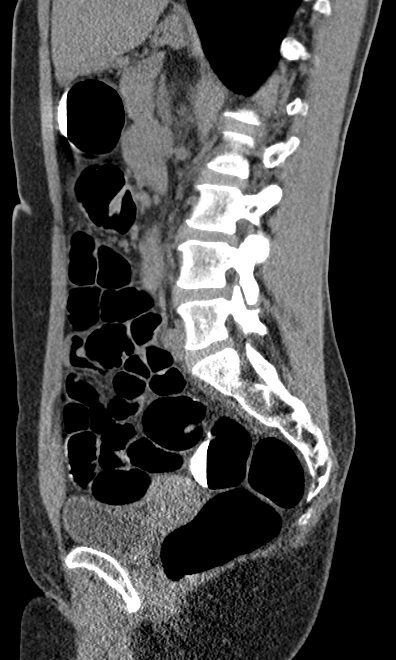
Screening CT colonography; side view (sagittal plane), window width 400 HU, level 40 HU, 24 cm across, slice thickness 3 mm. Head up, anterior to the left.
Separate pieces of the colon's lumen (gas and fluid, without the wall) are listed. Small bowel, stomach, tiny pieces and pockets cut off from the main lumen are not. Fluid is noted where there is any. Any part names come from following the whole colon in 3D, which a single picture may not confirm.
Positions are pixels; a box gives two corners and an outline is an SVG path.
The fluid lies against the anterior wall of the bowel, so the patient is prone (face down).
The plane lies 1 cm left of the midline. 6 separate pieces of colon lumen.
1. Transverse colon: x1=58 y1=81 x2=123 y2=151; 3.7 cm wide; about 10% fluid, tagged bright, near 1280 HU, up to 8 mm deep, fluid at x1=58 y1=90 x2=70 y2=136.
2. Sigmoid colon: x1=94 y1=471 x2=146 y2=502; 1.9 cm wide.
3. Sigmoid colon: x1=144 y1=398 x2=202 y2=447; 2.3 cm wide.
4. Rectum: outline M234 491L246 492L274 512L279 523L276 533L216 565L170 574L163 557L169 536L192 523L217 496Z; 3.6 cm wide.
5. Sigmoid colon: x1=192 y1=420 x2=248 y2=486; 2.7 cm wide; 20% of it is fluid, tagged bright, near 1120 HU, up to 11 mm deep, fluid at x1=192 y1=440 x2=209 y2=486.
6. Rectosigmoid region: x1=250 y1=439 x2=301 y2=506; 2.9 cm wide.